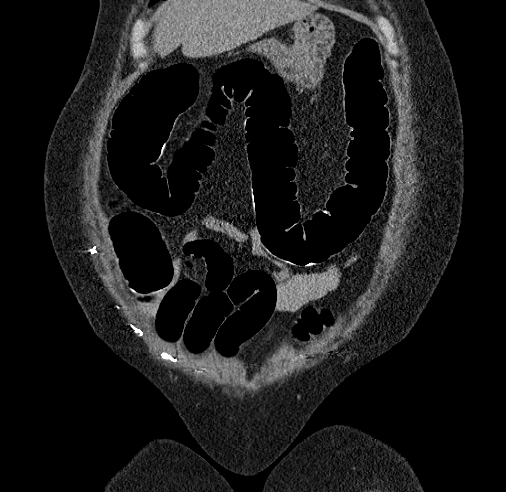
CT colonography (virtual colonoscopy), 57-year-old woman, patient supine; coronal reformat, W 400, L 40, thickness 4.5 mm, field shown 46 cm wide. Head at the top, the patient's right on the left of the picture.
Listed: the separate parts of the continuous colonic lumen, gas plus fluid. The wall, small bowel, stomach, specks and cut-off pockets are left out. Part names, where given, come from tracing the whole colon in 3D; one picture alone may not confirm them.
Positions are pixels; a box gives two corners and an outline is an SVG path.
7 separate pieces of colon lumen.
1. Transverse colon, on the patient's right: outline M179 64L193 69L196 93L192 102L176 114L158 155L147 164L158 168L170 200L169 175L178 154L193 141L212 153L203 170L192 167L199 176L194 179L197 187L192 190L190 204L180 213L168 214L139 204L119 187L110 169L108 143L116 129V111L126 96H135L132 88L140 85L147 74Z; 5.0 cm wide; gas-filled, no fluid.
2. Cecum-ascending junction, on the patient's right: x1=111 y1=213 x2=172 y2=291; 4.2 cm wide; gas-filled; some tagged residue lies along the wall.
3. Transverse colon, on the patient's right: x1=196 y1=132 x2=210 y2=142; 0.8 cm wide; gas-filled, no fluid.
4. Transverse colon, on the patient's right: x1=210 y1=104 x2=223 y2=120; 0.9 cm wide; no fluid.
5. Transverse colon, on the patient's right: x1=215 y1=88 x2=228 y2=105; 0.6 cm wide; no fluid.
6. Transverse colon near the splenic flexure, on the patient's left: outline M364 40L375 43L382 71L375 81L386 98L383 195L339 251L317 262L295 263L271 251L257 223L248 151L253 140L246 128L253 116L246 114L253 106L246 101L254 88L238 100L234 86L230 96L220 76L249 62L279 79L289 114L286 124L276 127L291 133L288 144L296 149L294 163L283 167L293 172L287 182L295 186L290 200L298 205L297 220L283 232L299 225L305 243V223L318 213L332 216L327 204L333 193L359 187L346 180L348 148L356 138L347 118L344 72L347 58Z; 3.6 cm wide; gas, with bright residue at its wall.
7. Sigmoid colon, on the patient's left: outline M307 309H312L316 313L318 318L320 319V328L317 331L305 329L304 330L306 335L303 337L298 329L300 326V321H304L303 312Z; 1.4 cm wide; filled with gas.